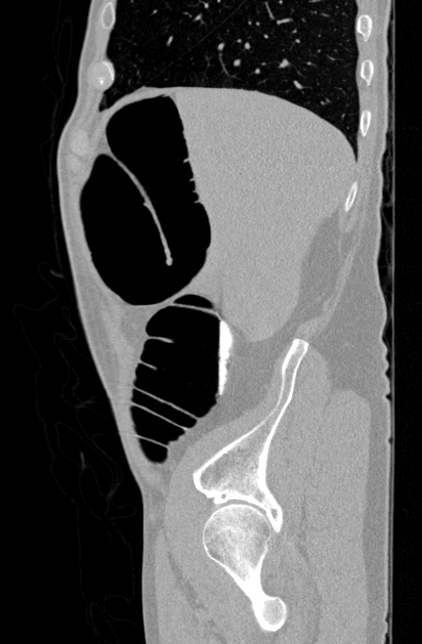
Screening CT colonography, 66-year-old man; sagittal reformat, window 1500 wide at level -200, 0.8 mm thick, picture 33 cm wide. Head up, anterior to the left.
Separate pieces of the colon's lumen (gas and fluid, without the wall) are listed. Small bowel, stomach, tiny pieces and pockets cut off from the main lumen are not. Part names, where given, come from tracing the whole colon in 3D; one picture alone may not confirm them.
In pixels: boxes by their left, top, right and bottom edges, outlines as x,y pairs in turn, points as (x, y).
Position: supine (face up), as the fluid layers on the posterior side.
The plane lies 10 cm right of the midline. Colon lumen: 6 pieces.
Loop of colon at (l=81, t=96, r=209, b=304): 5.5 cm wide, no fluid. Loop of colon at outline (133,406,180,428,183,432,175,439,168,440,167,443,139,434,136,430,136,424,132,415,131,409): 1.8 cm wide, gas-filled, no fluid. Loop of colon at outline (134,389,161,403,165,403,171,406,173,409,194,419,195,421,193,425,188,427,178,424,167,417,151,410,147,406,134,401,132,399,134,396): 1.0 cm wide, gas only. Loop of colon at (l=135, t=306, r=234, b=416): 5.3 cm wide, about 10% fluid, tagged (620 HU), up to 16 mm deep, fluid at (l=215, t=317, r=234, b=394). Loop of colon at outline (140,439,158,444,166,448,165,458,161,461,151,460,144,452): 1.4 cm wide, no fluid. Loop of colon at outline (186,295,194,295,201,297,207,300,210,303,211,307,175,301): 0.7 cm wide, filled with gas.